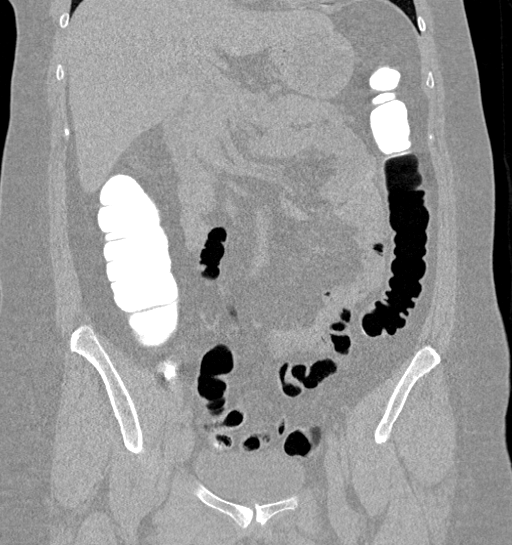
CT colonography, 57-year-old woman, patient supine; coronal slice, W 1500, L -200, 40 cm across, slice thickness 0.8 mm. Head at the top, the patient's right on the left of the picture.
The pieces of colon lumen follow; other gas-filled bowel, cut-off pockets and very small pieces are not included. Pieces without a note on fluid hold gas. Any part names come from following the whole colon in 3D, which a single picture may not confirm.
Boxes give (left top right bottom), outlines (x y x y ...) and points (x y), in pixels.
6 separate pieces of colon lumen.
1. Ascending colon, on the patient's right: (98 175 177 346); 4.8 cm wide; filled with fluid, contrast-tagged, about 870 HU.
2. Cecum, on the patient's right: (165 366 174 377); 0.7 cm wide; filled with fluid, contrast-tagged, about 1110 HU.
3. Sigmoid colon, on the patient's right: outline (217 346 224 346 230 352 232 367 227 372 214 374 210 377 223 382 225 385 218 399 223 400 222 405 211 409 209 406 214 402 200 393 198 385 204 355); 2.0 cm wide.
4. Sigmoid colon, on the patient's left: (285 431 310 455); 1.6 cm wide.
5. Descending colon near the sigmoid colon, on the patient's left: outline (383 93 393 93 393 98 404 104 409 145 403 151 412 154 415 172 421 177 420 183 410 190 423 192 422 205 428 218 425 251 421 256 424 271 417 280 420 291 410 298 413 306 405 308 407 315 398 312 404 324 392 334 383 327 379 334 370 335 363 327 363 319 375 310 377 301 390 305 386 292 392 290 391 267 397 257 397 232 390 221 386 172 386 159 391 155 379 148 371 126 371 113 380 105 373 100); 2.8 cm wide; 25% of it is fluid, contrast-tagged, about 1240 HU, fluid at (371 93 415 163).
6. Descending colon running into the left colic (splenic) flexure, on the patient's left: (370 68 399 90); 1.7 cm wide; filled with fluid, tagged bright, near 1520 HU.